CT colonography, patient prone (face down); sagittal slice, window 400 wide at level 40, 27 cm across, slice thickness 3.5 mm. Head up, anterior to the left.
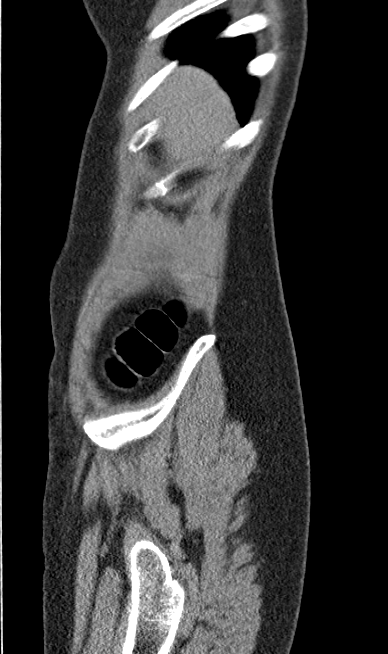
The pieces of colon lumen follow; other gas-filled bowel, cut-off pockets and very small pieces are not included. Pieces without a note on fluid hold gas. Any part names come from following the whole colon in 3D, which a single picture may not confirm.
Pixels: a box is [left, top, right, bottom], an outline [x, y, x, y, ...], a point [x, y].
The plane lies 13 cm right of the midline. Colon lumen: 4 pieces.
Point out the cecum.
[112, 364, 132, 382], 0.9 cm wide; outline [131, 331, 137, 332, 160, 353, 159, 360, 152, 370, 147, 373, 143, 373, 118, 350, 117, 346, 119, 340], 1.9 cm wide; outline [149, 312, 157, 312, 164, 315, 173, 325, 175, 337, 169, 347, 161, 347, 138, 327, 137, 322, 141, 317], 1.8 cm wide; cecum near the ascending colon, [168, 306, 181, 322], 0.7 cm wide.